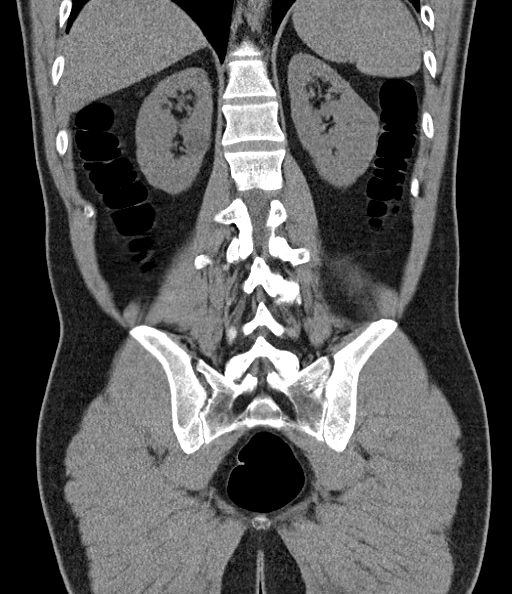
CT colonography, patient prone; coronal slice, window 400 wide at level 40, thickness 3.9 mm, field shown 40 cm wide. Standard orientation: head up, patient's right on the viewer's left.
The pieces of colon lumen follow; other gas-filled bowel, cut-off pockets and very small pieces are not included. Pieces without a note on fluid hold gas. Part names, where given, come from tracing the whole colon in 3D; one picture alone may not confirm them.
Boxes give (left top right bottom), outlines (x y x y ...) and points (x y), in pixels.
The open lumen of the colon shows in 10 places.
Right colic (hepatic) flexure, on the patient's right, at (77 105 109 128): 1.7 cm wide. Right colic (hepatic) flexure running into the ascending colon, on the patient's right, at (77 131 118 159): 1.7 cm wide. Ascending colon near the right colic (hepatic) flexure, on the patient's right, at outline (117 160 124 160 130 168 119 173 126 174 132 172 132 179 126 184 109 189 105 192 101 192 97 180 92 178 91 174 93 171 101 167 105 167): 1.8 cm wide. Ascending colon near the cecum, on the patient's right, at outline (135 183 139 184 144 190 143 198 140 201 125 206 115 206 110 204 107 200 107 195 117 192 118 190 124 189): 1.4 cm wide. Upper cecum or lowest ascending colon, on the patient's right, at (115 206 150 233): 1.9 cm wide. Rectum near the sigmoid colon, near the midline, at (229 435 302 510): 4.5 cm wide. Descending colon, on the patient's left, at (369 178 394 199): 1.4 cm wide. Descending colon, on the patient's left, at (371 202 383 215): 0.9 cm wide. Descending colon near the left colic (splenic) flexure, on the patient's left, at (376 81 414 167): 2.6 cm wide. Descending colon, on the patient's left, at (376 170 397 181): 0.7 cm wide.